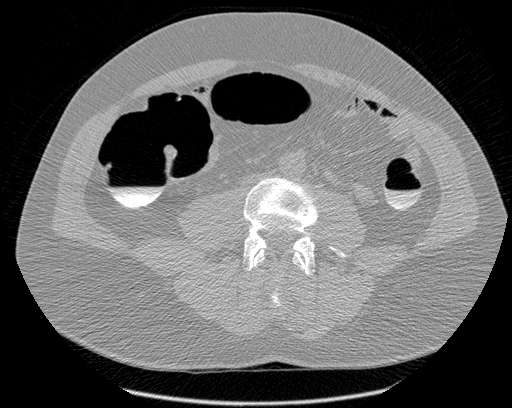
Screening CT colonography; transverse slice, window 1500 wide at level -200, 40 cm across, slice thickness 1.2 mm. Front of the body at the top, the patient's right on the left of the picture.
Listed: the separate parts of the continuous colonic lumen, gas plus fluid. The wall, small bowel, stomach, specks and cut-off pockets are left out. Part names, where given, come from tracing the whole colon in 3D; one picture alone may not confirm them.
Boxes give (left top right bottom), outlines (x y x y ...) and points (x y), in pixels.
Patient supine: fluid settles along the posterior wall.
Height: about 1 cm above the top of the iliac crests. 3 separate pieces of colon lumen.
1. Colonic loop, on the patient's right: outline (168 93 177 95 176 102 183 95 191 96 205 109 212 133 206 161 194 172 174 176 178 150 171 143 165 144 165 179 159 194 145 205 126 207 109 189 108 172 113 165 109 160 104 164 100 161 100 149 121 116 147 111 149 98); 4.4 cm wide; fluid fills about 10%, tagged (550 HU), up to 20 mm deep, fluid at (109 185 162 209).
2. Colonic loop, near the midline: (211 73 309 123); 3.9 cm wide; filled with gas.
3. Colonic loop, on the patient's left: (385 159 420 210); 2.7 cm wide; 45% of it is fluid, tagged bright, near 260 HU, up to 19 mm deep, fluid at (385 187 420 210).
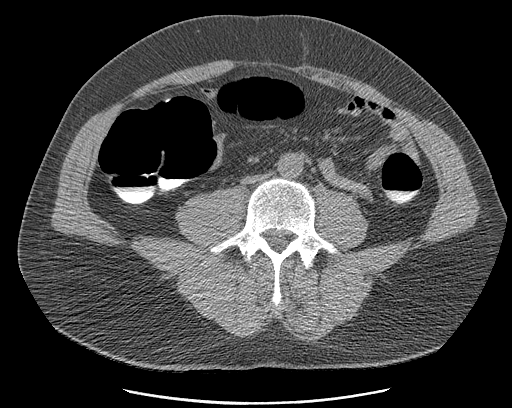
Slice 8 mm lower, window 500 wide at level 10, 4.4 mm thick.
4 separate pieces of colon lumen.
1. Colonic loop, on the patient's right: (99 98 215 189); 4.2 cm wide; fluid fills about 5%, tagged bright, near 670 HU, up to 12 mm deep, fluid at (159 175 192 189).
2. Colonic loop, on the patient's right: (113 177 154 203); 1.9 cm wide; 70% of it is fluid, tagged (420 HU), up to 16 mm deep, fluid at (115 184 154 203).
3. Colonic loop, near the midline: (220 79 302 118); 3.1 cm wide; no fluid.
4. Colonic loop, on the patient's left: (383 154 420 202); 2.8 cm wide; about 25% fluid, tagged (230 HU), up to 12 mm deep, fluid at (385 188 418 202).
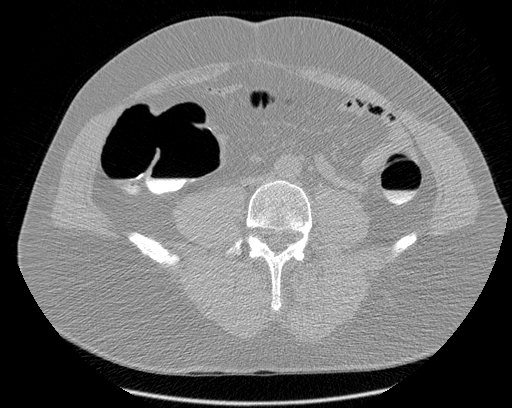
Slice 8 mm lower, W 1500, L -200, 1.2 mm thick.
The open lumen of the colon shows in 3 places.
1. Colonic loop, on the patient's right: (101 103 218 193); 4.0 cm wide; 10% of it is fluid, tagged bright, near 810 HU, up to 14 mm deep, fluid at (150 176 196 193).
2. Colonic loop, near the midline: (252 92 259 105); 0.6 cm wide; gas only.
3. Colonic loop, on the patient's left: (381 161 420 204); 2.8 cm wide; about 30% fluid, contrast-tagged, about 310 HU, up to 13 mm deep, fluid at (383 188 416 204).